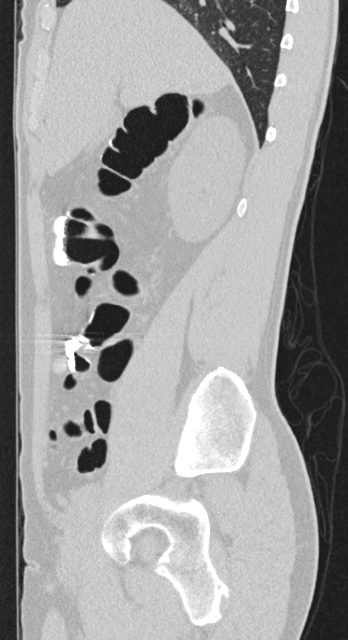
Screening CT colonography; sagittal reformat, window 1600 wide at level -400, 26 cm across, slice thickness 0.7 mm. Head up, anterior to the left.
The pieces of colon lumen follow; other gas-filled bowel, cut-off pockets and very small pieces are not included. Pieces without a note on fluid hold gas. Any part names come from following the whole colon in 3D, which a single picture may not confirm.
In pixels: boxes by their left, top, right and bottom edges, outlines as x,y pairs in turn, points as (x, y).
Patient prone (face down): fluid settles along the front wall.
The plane lies 6 cm right of the midline. The open lumen of the colon shows in 6 places.
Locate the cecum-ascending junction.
(l=114, t=272, r=136, b=293), 1.4 cm wide.
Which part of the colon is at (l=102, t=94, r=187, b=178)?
Transverse colon running into the hepatic flexure, 3.0 cm wide.
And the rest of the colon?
Transverse colon, outline (75,209,83,209,91,215,91,218,71,216,66,220,84,224,83,231,75,234,74,237,104,240,107,237,99,232,97,226,104,225,110,229,112,235,107,238,113,241,118,250,117,258,110,267,102,268,104,255,88,262,76,261,70,257,64,263,54,261,53,252,57,236,53,228,54,222), 1.8 cm wide, 30% of it is fluid, contrast-tagged, about 870 HU, up to 15 mm deep, fluid at (l=53, t=212, r=72, b=263).
Cecum, (l=98, t=340, r=131, b=380), 1.9 cm wide.
Transverse colon, (l=99, t=169, r=130, b=194), 1.6 cm wide.
Hepatic flexure, (l=193, t=100, r=202, b=115), 0.7 cm wide.